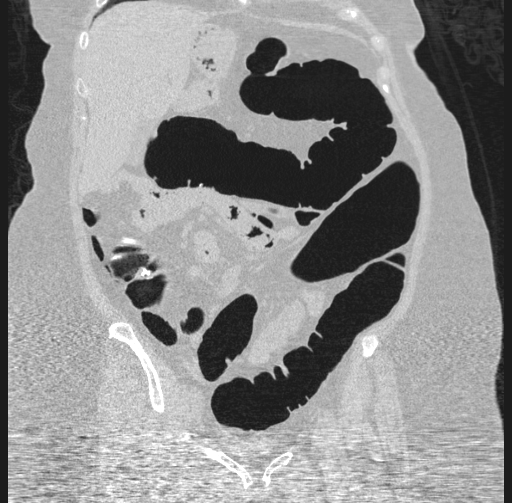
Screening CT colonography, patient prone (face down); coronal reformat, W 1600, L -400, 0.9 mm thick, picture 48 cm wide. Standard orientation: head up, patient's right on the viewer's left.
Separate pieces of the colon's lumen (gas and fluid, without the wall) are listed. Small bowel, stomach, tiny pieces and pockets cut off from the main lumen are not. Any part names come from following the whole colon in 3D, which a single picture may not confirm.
Pixels: a box is [left, top, right, bottom], an outline [x, y, x, y, ...], a point [x, y].
6 separate pieces of colon lumen.
| Part | Side | Place | Width | Content |
| --- | --- | --- | --- | --- |
| colonic loop | on the patient's right | outline [118, 248, 128, 248, 129, 250, 132, 248, 135, 248, 134, 250, 132, 250, 130, 252, 132, 254, 141, 254, 143, 255, 143, 258, 145, 260, 154, 259, 157, 261, 157, 264, 154, 263, 152, 265, 154, 268, 155, 267, 154, 270, 159, 272, 154, 272, 150, 274, 149, 278, 153, 279, 160, 275, 161, 276, 160, 279, 164, 284, 158, 299, 156, 299, 153, 303, 149, 303, 148, 305, 146, 305, 142, 308, 139, 308, 133, 303, 132, 299, 129, 297, 126, 292, 129, 284, 138, 280, 141, 281, 144, 279, 147, 280, 150, 279, 148, 278, 147, 275, 145, 275, 143, 277, 139, 277, 136, 275, 132, 275, 131, 273, 130, 274, 131, 278, 128, 280, 125, 280, 123, 277, 119, 277, 120, 276, 119, 275, 116, 275, 115, 272, 116, 270, 113, 266, 115, 264, 112, 260, 114, 255, 119, 253, 118, 251, 117, 252, 115, 251] | 2.3 cm | almost all gas |
| colonic loop | across the midline | outline [269, 38, 281, 41, 285, 52, 265, 77, 290, 64, 333, 59, 369, 80, 391, 115, 385, 125, 395, 133, 390, 153, 325, 209, 223, 193, 202, 182, 190, 186, 189, 178, 186, 186, 159, 186, 145, 166, 148, 145, 162, 122, 177, 116, 212, 120, 239, 142, 289, 151, 300, 169, 312, 163, 313, 144, 325, 137, 332, 142, 332, 129, 348, 128, 333, 117, 286, 119, 245, 104, 240, 89, 252, 74, 247, 58] | 5.8 cm | gas only |
| colonic loop | near the midline | outline [246, 294, 256, 304, 249, 339, 234, 358, 225, 357, 226, 366, 222, 372, 209, 380, 199, 363, 198, 349, 203, 335, 222, 310] | 3.7 cm | gas only |
| colonic loop | on the patient's left | outline [380, 261, 403, 273, 398, 299, 386, 315, 355, 334, 315, 392, 309, 397, 305, 395, 306, 401, 291, 410, 286, 406, 288, 416, 264, 429, 244, 429, 219, 422, 211, 406, 215, 390, 237, 377, 254, 384, 254, 378, 263, 372, 275, 380, 277, 366, 287, 377, 290, 372, 284, 364, 285, 355, 300, 347, 312, 353, 308, 345, 310, 336, 314, 333, 323, 338, 316, 327, 335, 296, 367, 267] | 4.4 cm | gas-filled, no fluid |
| colonic loop | on the patient's left | outline [394, 163, 411, 169, 418, 185, 417, 213, 408, 239, 349, 272, 312, 281, 296, 275, 293, 262, 325, 218] | 6.3 cm | gas only |
| colonic loop | on the patient's left | [387, 254, 403, 265] | 0.8 cm | gas only |